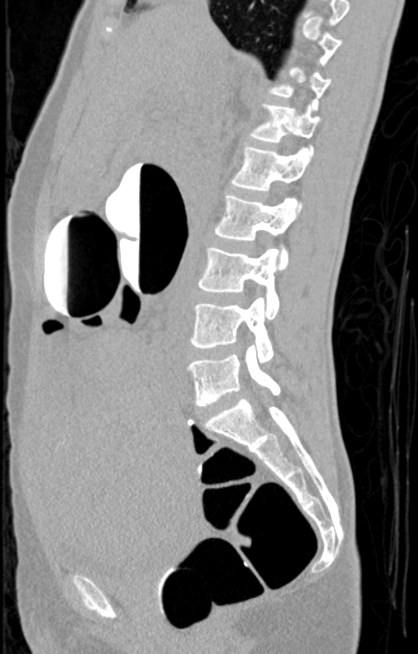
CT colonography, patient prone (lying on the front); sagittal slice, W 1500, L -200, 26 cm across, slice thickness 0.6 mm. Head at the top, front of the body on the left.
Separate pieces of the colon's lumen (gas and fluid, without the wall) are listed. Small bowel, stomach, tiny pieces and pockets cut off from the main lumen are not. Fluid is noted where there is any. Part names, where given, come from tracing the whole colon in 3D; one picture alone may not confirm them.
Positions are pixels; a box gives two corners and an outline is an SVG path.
The plane lies 2 cm right of the midline. The open lumen of the colon shows in 6 places.
Loop of colon at outline M139 163L152 164L166 172L183 204L187 235L172 277L155 293L136 290L122 274L118 252L119 278L109 301L91 314H63L52 306L44 284L45 253L53 228L64 218L93 214L117 241H134L135 237L114 229L106 214V204L126 172Z: 4.8 cm wide, about 35% fluid, tagged (910 HU), up to 23 mm deep, fluid at x1=106 y1=163 x2=143 y2=290 and x1=44 y1=217 x2=73 y2=315. Rectum at outline M211 538L224 540L234 548L262 592L220 605L212 599L204 618L177 627L166 614L160 587L200 543Z: 3.5 cm wide, gas-filled; some tagged residue lies along the wall. Loop of colon at x1=192 y1=426 x2=212 y2=453: 0.8 cm wide. Loop of colon at x1=202 y1=448 x2=254 y2=483: 1.9 cm wide. Loop of colon at outline M246 483L249 484V489L231 514L226 526L224 528H217L205 515L204 492L206 490H217L218 488L239 486Z: 1.9 cm wide. Loop of colon at outline M267 483L278 484L287 493L316 540L315 552L308 563L278 588L266 583L241 549L249 548L252 538L238 528L246 506Z: 3.9 cm wide.